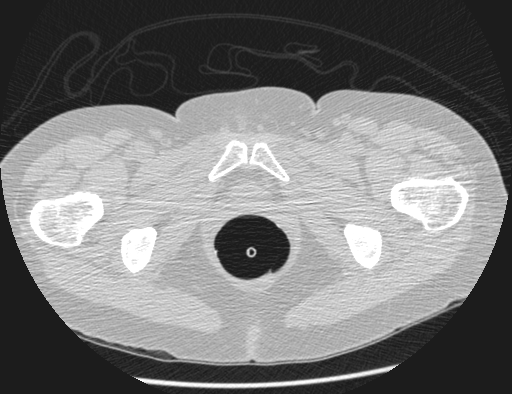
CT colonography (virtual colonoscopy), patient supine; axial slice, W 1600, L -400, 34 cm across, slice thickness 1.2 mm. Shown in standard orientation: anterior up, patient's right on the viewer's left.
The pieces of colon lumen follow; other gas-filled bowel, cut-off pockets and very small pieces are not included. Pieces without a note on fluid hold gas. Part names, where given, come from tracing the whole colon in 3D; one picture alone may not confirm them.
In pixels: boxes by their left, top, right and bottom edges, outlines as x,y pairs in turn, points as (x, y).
Height: about 16 cm below the top of the iliac crests. The open lumen of the colon shows in one place.
1. Rectum, near the midline: (l=215, t=216, r=289, b=278); 4.0 cm wide.